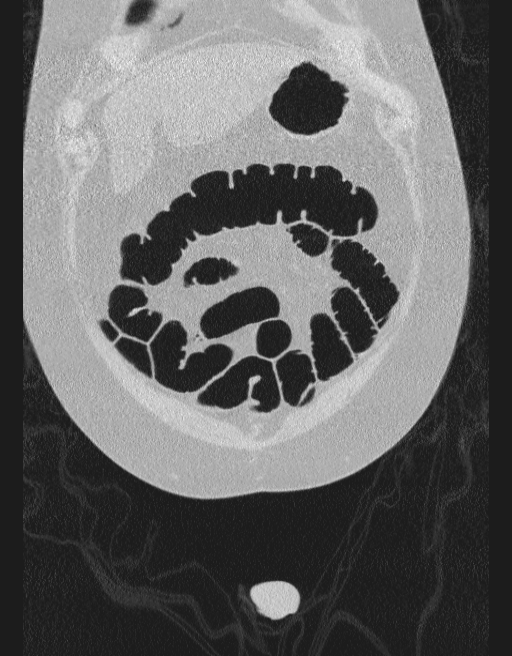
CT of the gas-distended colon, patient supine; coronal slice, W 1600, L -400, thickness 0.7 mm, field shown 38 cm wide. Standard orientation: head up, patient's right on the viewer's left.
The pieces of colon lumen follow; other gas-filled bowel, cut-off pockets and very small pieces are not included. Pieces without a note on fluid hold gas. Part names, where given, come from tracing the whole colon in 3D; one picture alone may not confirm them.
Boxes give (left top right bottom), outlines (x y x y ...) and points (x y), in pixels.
Colon lumen: 3 pieces.
1. Loop of colon, on the patient's right: (102 321 117 339); 0.7 cm wide.
2. Loop of colon, on the patient's right: outline (122 337 139 342 140 344 145 346 150 365 150 376 145 371 139 369 135 365 135 363 131 360 130 361 126 357 126 355 123 354 117 347 116 344); 1.4 cm wide.
3. Loop of colon, across the midline: outline (258 164 271 176 277 165 292 165 295 180 299 167 310 168 311 179 316 167 332 167 351 184 351 195 359 187 373 199 373 225 362 230 361 216 356 232 341 236 310 221 306 209 287 223 278 209 270 224 257 219 205 234 193 229 194 239 184 238 170 272 155 284 143 275 142 283 122 276 123 242 132 234 141 245 150 241 148 226 160 212 170 211 184 194 196 197 195 180 225 171 233 189 233 172 246 174); 3.6 cm wide.